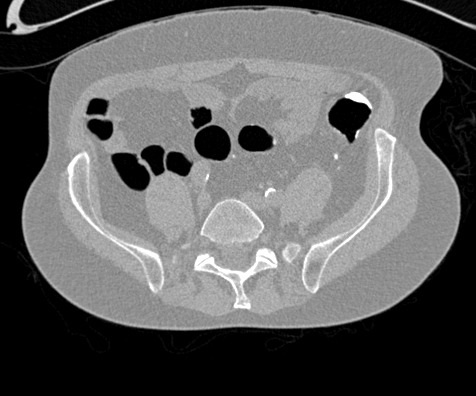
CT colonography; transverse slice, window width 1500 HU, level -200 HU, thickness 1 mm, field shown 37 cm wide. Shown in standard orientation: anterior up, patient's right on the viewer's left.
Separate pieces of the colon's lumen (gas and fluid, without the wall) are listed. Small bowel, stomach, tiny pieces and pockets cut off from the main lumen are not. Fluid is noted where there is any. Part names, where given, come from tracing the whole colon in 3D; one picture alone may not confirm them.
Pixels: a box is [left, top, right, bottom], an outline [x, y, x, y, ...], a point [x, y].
The fluid lies against the anterior wall of the bowel, so the patient is prone (lying on the front).
Level: about 3 cm below the iliac crests. The open lumen of the colon shows in 3 places.
| Part | Side | Place | Width | Content |
| --- | --- | --- | --- | --- |
| colonic loop | near the midline | [195, 126, 229, 159] | 2.5 cm | gas |
| colonic loop | near the midline | [238, 126, 271, 150] | 2.0 cm | gas |
| colonic loop | on the patient's left | outline [351, 92, 362, 94, 370, 103, 370, 111, 361, 126, 355, 130, 353, 139, 350, 141, 345, 133, 330, 122, 329, 113, 339, 100, 344, 99, 345, 95] | 2.6 cm | fluid fills about 15%, tagged (1600 HU), fluid at [345, 92, 370, 108] |